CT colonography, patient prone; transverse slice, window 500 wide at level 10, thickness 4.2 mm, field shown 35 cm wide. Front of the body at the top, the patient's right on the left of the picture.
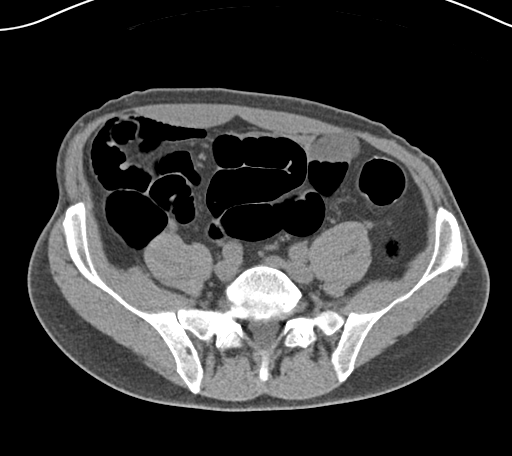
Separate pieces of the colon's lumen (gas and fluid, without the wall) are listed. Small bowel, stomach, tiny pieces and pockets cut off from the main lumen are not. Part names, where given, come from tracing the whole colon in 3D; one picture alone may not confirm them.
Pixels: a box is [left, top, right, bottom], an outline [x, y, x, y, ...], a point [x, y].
Height: about 4 cm below the top of the iliac crests. Colon lumen: 2 pieces.
| Part | Side | Place | Width | Content |
| --- | --- | --- | --- | --- |
| cecum | on the patient's right | [107, 192, 166, 246] | 2.9 cm | gas-filled, no fluid |
| sigmoid colon | on the patient's left | [361, 160, 403, 203] | 2.7 cm | gas-filled, no fluid |